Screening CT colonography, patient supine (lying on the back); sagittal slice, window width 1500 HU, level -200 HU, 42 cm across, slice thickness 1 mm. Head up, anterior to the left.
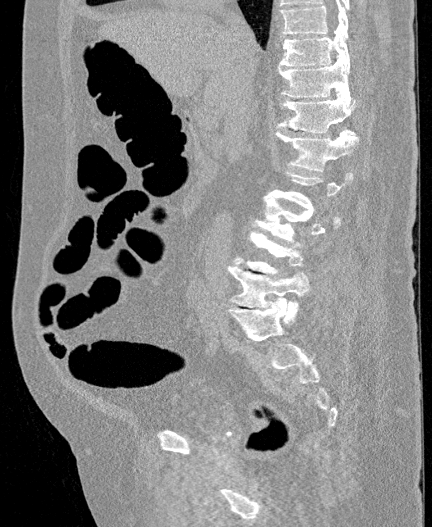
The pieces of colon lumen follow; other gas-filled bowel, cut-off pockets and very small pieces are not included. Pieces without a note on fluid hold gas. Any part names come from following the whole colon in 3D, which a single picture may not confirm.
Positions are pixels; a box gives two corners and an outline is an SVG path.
The plane lies 2 cm right of the midline. The open lumen of the colon shows in 7 places.
1. Loop of colon: x1=69 y1=340 x2=183 y2=387; 4.5 cm wide.
2. Loop of colon: x1=78 y1=145 x2=125 y2=201; 3.5 cm wide.
3. Loop of colon: outline M105 40L122 48L147 71L169 99L170 114L180 120L179 131L185 135V142L179 155L185 158L187 174L180 186L168 194L157 196L144 187L142 172L154 162L141 166L133 163L127 151V143L133 139L121 140L116 130L115 121L123 115H116L115 110L111 115L104 114L96 101L102 93L92 96L89 92L84 55L87 48L90 50Z; 5.0 cm wide.
4. Loop of colon: x1=118 y1=250 x2=140 y2=275; 1.5 cm wide.
5. Loop of colon: x1=126 y1=228 x2=162 y2=262; 2.5 cm wide.
6. Loop of colon: x1=153 y1=209 x2=164 y2=220; 0.8 cm wide.
7. Rectum: outline M271 419L277 420L279 422L280 421L284 425L286 431V440L283 444L273 450L269 448L262 450L250 446L248 447L247 445L250 435L266 429L270 424Z; 2.2 cm wide.